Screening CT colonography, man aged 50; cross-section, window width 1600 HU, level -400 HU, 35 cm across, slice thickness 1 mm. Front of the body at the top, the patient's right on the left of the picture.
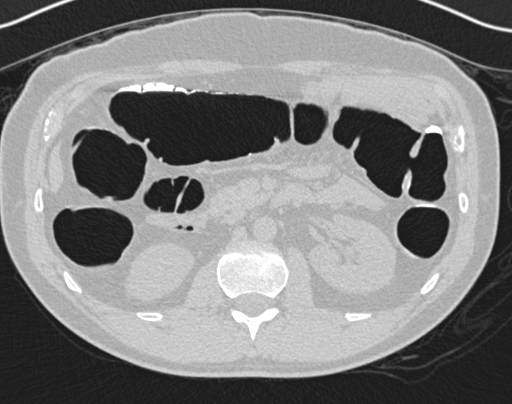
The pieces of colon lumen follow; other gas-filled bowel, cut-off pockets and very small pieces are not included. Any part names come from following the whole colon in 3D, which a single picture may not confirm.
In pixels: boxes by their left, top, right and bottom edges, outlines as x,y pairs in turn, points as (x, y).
Patient prone (face down): fluid settles along the front wall.
Height: about 11 cm above the iliac crests. Colon lumen: 6 pieces.
1. Ascending colon, on the patient's right: (l=53, t=208, r=132, b=265); 3.9 cm wide; gas only.
2. Transverse colon, on the patient's right: (l=73, t=130, r=146, b=199); 4.1 cm wide; gas-filled, no fluid.
3. Transverse colon, on the patient's right: (l=110, t=83, r=289, b=164); 5.0 cm wide; 5% of it is fluid, contrast-tagged, about 860 HU, up to 9 mm deep, fluid at (l=118, t=83, r=193, b=95).
4. Transverse colon, on the patient's left: (l=294, t=104, r=326, b=143); 2.1 cm wide; gas only.
5. Transverse colon, on the patient's left: outline (345,107,385,114,419,133,408,151,410,158,418,155,425,130,440,128,446,155,441,195,432,200,412,196,409,190,413,175,409,167,398,196,378,187,355,158,360,136,349,147,334,138,334,126); 3.5 cm wide; a little fluid, contrast-tagged, about 1480 HU, up to 7 mm deep, fluid at (l=425, t=127, r=442, b=136).
6. Descending colon, on the patient's left: (l=398, t=208, r=448, b=257); 3.1 cm wide; gas, with bright residue at its wall.